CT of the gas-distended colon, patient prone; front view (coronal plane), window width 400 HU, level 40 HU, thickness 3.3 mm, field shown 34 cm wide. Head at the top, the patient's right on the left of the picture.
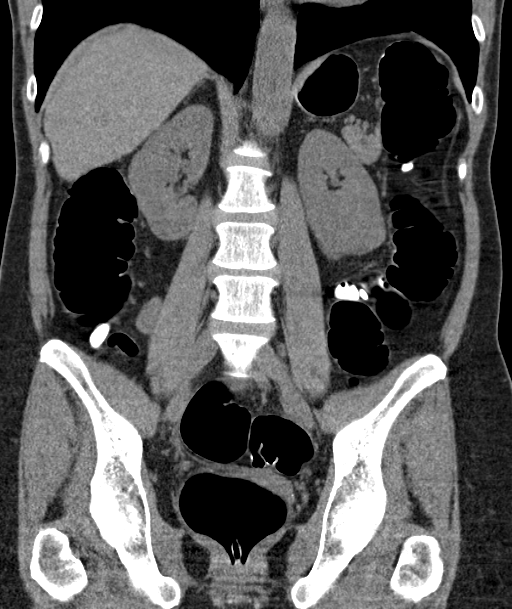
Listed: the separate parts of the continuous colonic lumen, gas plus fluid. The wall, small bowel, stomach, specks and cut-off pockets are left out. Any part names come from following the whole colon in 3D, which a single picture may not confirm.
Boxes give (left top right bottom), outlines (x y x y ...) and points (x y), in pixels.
The open lumen of the colon shows in 9 places.
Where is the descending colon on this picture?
Descending colon near the sigmoid colon, on the patient's left, (329 303 386 372), 3.0 cm wide, gas only; on the patient's left, (336 283 360 299), 1.0 cm wide, fluid-filled, almost no gas, contrast-tagged, about 850 HU; descending colon running into the left colic (splenic) flexure, on the patient's left, (380 44 453 155), 3.8 cm wide, gas only; on the patient's left, (387 208 455 298), 3.4 cm wide, gas-filled, no fluid.
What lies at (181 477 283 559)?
Rectum, 3.7 cm wide, no fluid.
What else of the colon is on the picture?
Hepatic flexure running into the ascending colon, on the patient's right, (55 169 136 315), 4.1 cm wide, gas only.
Sigmoid colon, on the patient's right, (182 385 249 460), 3.4 cm wide, no fluid.
Sigmoid colon, near the midline, (251 417 310 473), 2.3 cm wide, gas-filled, no fluid.
Sigmoid colon, on the patient's left, (380 297 406 325), 1.5 cm wide, gas only.